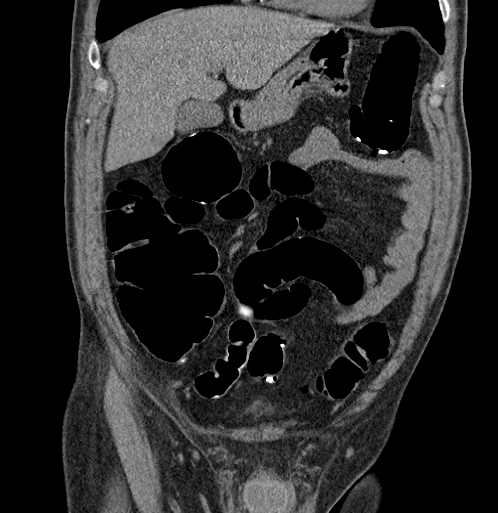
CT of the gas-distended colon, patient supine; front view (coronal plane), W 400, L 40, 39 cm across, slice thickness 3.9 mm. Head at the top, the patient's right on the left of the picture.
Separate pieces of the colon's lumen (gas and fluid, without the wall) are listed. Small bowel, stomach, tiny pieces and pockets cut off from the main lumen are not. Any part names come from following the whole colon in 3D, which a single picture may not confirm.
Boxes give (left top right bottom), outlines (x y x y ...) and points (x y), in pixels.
10 separate pieces of colon lumen.
| Part | Side | Place | Width | Content |
| --- | --- | --- | --- | --- |
| cecum | on the patient's right | outline (151 199 161 209 152 214 177 226 176 236 198 232 214 250 215 267 196 269 190 275 215 276 222 288 215 312 202 316 211 322 205 335 193 340 173 359 155 353 140 339 118 298 123 287 142 292 148 288 119 278 116 258 156 239 139 237 117 249 109 245 109 214 142 214 135 207) | 5.3 cm | filled with gas |
| ascending colon near the hepatic flexure | on the patient's right | (109 193 126 208) | 0.9 cm | filled with gas |
| ascending colon | on the patient's right | (125 183 146 194) | 0.7 cm | gas only |
| transverse colon | on the patient's right | (163 133 239 201) | 4.8 cm | filled with gas |
| sigmoid colon | on the patient's left | outline (297 239 330 245 354 263 360 274 360 286 353 298 341 298 322 281 304 273 287 280 281 275 274 286 263 282 261 287 268 292 255 299 239 296 236 276 245 260) | 2.9 cm | filled with gas |
| sigmoid colon | near the midline | (249 338 281 374) | 2.3 cm | filled with gas |
| sigmoid colon | on the patient's left | outline (342 358 347 360 356 368 361 377 355 378 353 376 352 386 348 391 342 396 335 396 330 392 326 379 326 373 331 373 338 364 338 361) | 1.9 cm | gas-filled, no fluid |
| sigmoid colon | on the patient's left | (347 344 365 369) | 0.6 cm | gas only |
| splenic flexure running into the transverse colon | on the patient's left | outline (395 37 415 45 416 68 409 96 407 133 389 151 373 146 352 132 350 111 356 106 362 126 371 125 369 117 372 115 365 109 364 101 375 78 372 73 379 57 383 55 400 61 384 50) | 3.4 cm | gas-filled; some tagged residue lies along the wall |
| sigmoid colon | on the patient's left | (361 324 387 360) | 1.9 cm | no fluid |